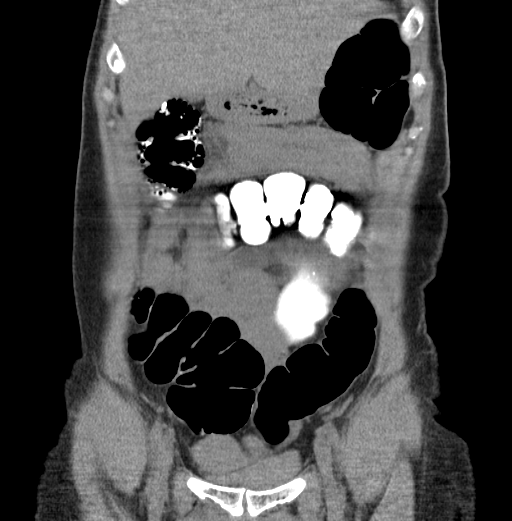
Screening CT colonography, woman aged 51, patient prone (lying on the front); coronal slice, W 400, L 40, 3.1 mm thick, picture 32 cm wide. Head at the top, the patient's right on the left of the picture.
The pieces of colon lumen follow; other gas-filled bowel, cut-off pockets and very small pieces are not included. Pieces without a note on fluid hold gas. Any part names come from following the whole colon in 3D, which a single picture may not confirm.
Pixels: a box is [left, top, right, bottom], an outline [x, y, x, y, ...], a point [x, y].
Colon lumen: 11 pieces.
1. Upper cecum or lowest ascending colon, on the patient's right: [132, 335, 153, 357]; 1.1 cm wide.
2. Upper cecum or lowest ascending colon, on the patient's right: [135, 296, 150, 320]; 0.7 cm wide.
3. Hepatic flexure, on the patient's right: [138, 101, 203, 185]; 2.9 cm wide; about 5% fluid, about 120 HU, fluid at [139, 133, 156, 159].
4. Cecum, on the patient's right: outline [192, 314, 204, 314, 209, 317, 209, 322, 198, 336, 188, 344, 186, 351, 177, 358, 175, 372, 171, 377, 163, 382, 157, 382, 148, 374, 147, 362, 160, 344, 177, 332, 186, 317]; 1.8 cm wide.
5. Cecum near the ascending colon, on the patient's right: [151, 297, 185, 332]; 1.6 cm wide.
6. Cecum, on the patient's right: outline [219, 319, 231, 321, 238, 336, 214, 355, 222, 356, 242, 341, 260, 357, 262, 375, 252, 387, 233, 383, 225, 387, 253, 393, 243, 423, 229, 432, 207, 432, 204, 425, 195, 428, 178, 414, 168, 397, 172, 388, 199, 388, 195, 380, 177, 380, 200, 368, 199, 361, 186, 365, 188, 353]; 2.7 cm wide.
7. Transverse colon, near the midline: outline [282, 173, 300, 177, 304, 192, 314, 186, 327, 189, 331, 196, 330, 209, 321, 216, 316, 231, 306, 232, 300, 228, 302, 212, 297, 209, 291, 220, 270, 223, 265, 240, 246, 241, 235, 210, 231, 205, 227, 219, 223, 219, 218, 198, 228, 200, 239, 183, 262, 184]; 2.7 cm wide; filled with fluid, tagged (1130 HU).
8. Sigmoid colon, on the patient's left: outline [351, 289, 361, 294, 374, 319, 366, 364, 337, 395, 312, 411, 288, 418, 283, 436, 270, 441, 257, 418, 259, 396, 268, 376, 278, 367, 291, 375, 289, 358, 307, 346, 319, 347, 328, 358, 332, 355, 324, 345, 329, 338, 326, 329, 332, 319, 343, 319, 334, 310]; 3.0 cm wide.
9. Sigmoid colon, on the patient's left: [278, 280, 326, 337]; 2.6 cm wide; fluid-filled, almost no gas, contrast-tagged, about 440 HU.
10. Transverse colon near the left colic (splenic) flexure, on the patient's left: [321, 22, 407, 146]; 2.9 cm wide.
11. Transverse colon, on the patient's left: [333, 205, 357, 231]; 1.1 cm wide; fluid-filled, almost no gas, contrast-tagged, about 1240 HU.